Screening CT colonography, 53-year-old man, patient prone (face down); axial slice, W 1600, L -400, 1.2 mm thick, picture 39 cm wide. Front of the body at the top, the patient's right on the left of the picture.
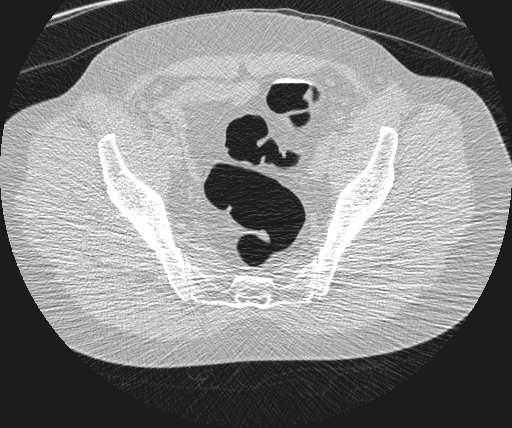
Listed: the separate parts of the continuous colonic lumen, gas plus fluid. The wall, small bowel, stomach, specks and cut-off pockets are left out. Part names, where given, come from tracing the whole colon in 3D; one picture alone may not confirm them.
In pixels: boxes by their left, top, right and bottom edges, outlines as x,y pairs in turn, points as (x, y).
Height: about 10 cm below the top of the iliac crests. The open lumen of the colon shows in 4 places.
1. Loop of colon, across the midline: outline (217,164,271,178,294,194,301,204,304,220,292,237,295,238,286,247,272,251,261,263,250,265,243,260,246,259,240,255,238,243,244,239,241,237,254,235,269,244,270,234,263,228,245,227,233,218,229,203,219,208,206,196,205,182); 4.0 cm wide; gas, with bright residue at its wall.
2. Loop of colon, near the midline: outline (246,115,260,117,266,125,267,132,255,141,256,146,259,148,272,140,282,158,285,158,286,153,289,152,298,156,294,164,282,166,265,161,265,154,255,164,246,159,237,159,229,154,230,150,225,144,227,128,231,122); 2.3 cm wide; no fluid.
3. Loop of colon, near the midline: (l=267, t=79, r=310, b=112); 2.4 cm wide; about 10% fluid, tagged bright, near 880 HU, up to 4 mm deep, fluid at (l=275, t=79, r=305, b=83).
4. Loop of colon, on the patient's left: (l=290, t=113, r=308, b=125); 0.8 cm wide; no fluid.